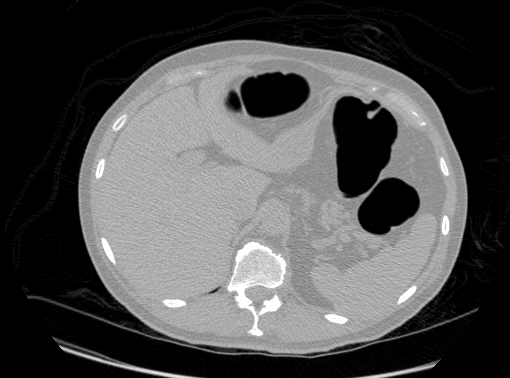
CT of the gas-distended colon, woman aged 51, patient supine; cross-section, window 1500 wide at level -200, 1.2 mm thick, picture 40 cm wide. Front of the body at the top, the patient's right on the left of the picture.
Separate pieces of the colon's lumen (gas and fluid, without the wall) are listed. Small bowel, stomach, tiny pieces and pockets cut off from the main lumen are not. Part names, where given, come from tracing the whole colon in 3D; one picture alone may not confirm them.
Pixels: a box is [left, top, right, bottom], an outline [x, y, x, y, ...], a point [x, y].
Height: about 15 cm above the top of the iliac crests. 4 separate pieces of colon lumen.
Colonic loop, near the midline, at [229, 93, 240, 108]: 0.7 cm wide, gas only. Colonic loop, near the midline, at [241, 72, 308, 116]: 3.3 cm wide, gas only. Colonic loop, on the patient's left, at [333, 97, 396, 196]: 4.0 cm wide, gas only. Colonic loop, on the patient's left, at [358, 178, 418, 233]: 3.4 cm wide, filled with gas.